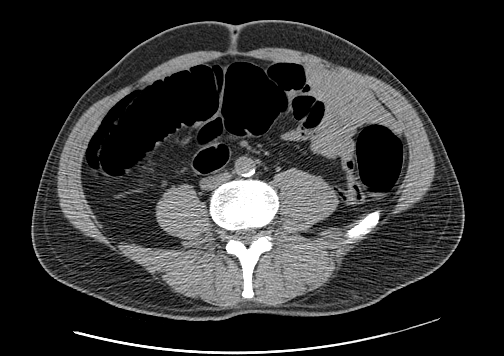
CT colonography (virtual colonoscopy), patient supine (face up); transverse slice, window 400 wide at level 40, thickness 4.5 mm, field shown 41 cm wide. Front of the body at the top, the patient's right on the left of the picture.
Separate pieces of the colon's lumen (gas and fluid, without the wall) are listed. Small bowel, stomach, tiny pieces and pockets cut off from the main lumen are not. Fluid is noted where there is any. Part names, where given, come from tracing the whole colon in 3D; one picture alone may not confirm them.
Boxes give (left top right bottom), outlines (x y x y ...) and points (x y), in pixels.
The slice lies at the iliac crests. 3 separate pieces of colon lumen.
Colon, on the patient's right, at outline (198 66 210 70 215 110 204 119 180 121 149 148 140 147 139 157 126 167 117 166 122 172 119 174 105 170 104 146 116 128 125 130 123 117 144 98 146 89 158 81 164 85 166 78 181 72 192 76 191 69): 3.9 cm wide. Colon, near the midline, at (223 63 284 134): 4.3 cm wide. Colon, on the patient's left, at (357 126 401 190): 3.6 cm wide.